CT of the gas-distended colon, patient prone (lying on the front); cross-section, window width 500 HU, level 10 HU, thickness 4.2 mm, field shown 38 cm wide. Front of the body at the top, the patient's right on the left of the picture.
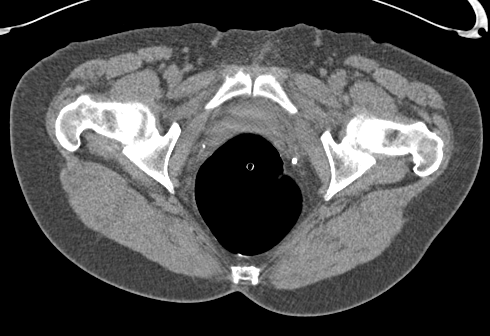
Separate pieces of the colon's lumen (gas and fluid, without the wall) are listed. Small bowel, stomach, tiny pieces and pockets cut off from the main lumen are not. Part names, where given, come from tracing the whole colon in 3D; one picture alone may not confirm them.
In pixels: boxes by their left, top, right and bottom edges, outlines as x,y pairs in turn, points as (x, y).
Level: about 14 cm below the top of the iliac crests. Colon lumen: one piece.
Rectum, across the midline, at (l=196, t=136, r=300, b=253): 6.4 cm wide, gas only.